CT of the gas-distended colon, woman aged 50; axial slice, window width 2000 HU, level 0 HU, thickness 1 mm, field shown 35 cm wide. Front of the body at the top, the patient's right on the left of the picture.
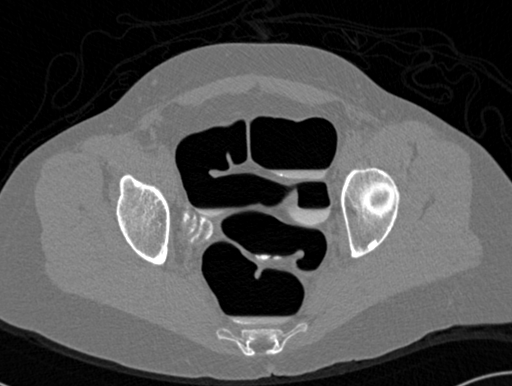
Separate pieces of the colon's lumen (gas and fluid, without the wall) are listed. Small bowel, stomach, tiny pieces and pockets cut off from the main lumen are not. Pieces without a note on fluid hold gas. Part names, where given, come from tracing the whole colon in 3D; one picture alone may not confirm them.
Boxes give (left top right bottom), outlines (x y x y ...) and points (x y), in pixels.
The fluid lies against the back wall of the bowel, so the patient is supine (face up).
The slice lies about 11 cm below the iliac crests. Colon lumen: 5 pieces.
1. Sigmoid colon, near the midline: outline (238 121 245 126 245 159 235 163 226 151 228 167 210 168 207 173 214 179 254 175 287 191 271 205 259 201 229 205 216 215 200 211 189 200 184 187 176 162 177 147 190 135 229 127); 2.7 cm wide; under 5% fluid, tagged (240 HU), up to 6 mm deep, fluid at (198 207 225 215).
2. Rectum near the sigmoid colon, across the midline: outline (220 242 232 245 256 266 253 272 256 280 268 269 289 273 297 279 303 295 291 320 281 324 243 324 228 317 202 270 205 251); 3.4 cm wide; fluid fills about 10%, tagged bright, near 250 HU, up to 7 mm deep, fluid at (228 314 294 324).
3. Sigmoid colon, near the midline: outline (245 212 268 215 286 225 319 231 325 240 325 251 318 265 312 269 300 268 297 261 305 255 301 248 289 254 251 252 229 237 223 231 222 222); 2.7 cm wide; gas-filled; some tagged residue lies along the wall.
4. Sigmoid colon, on the patient's left: (250 117 336 176); 3.7 cm wide; fluid fills about 10%, tagged (300 HU), up to 6 mm deep, fluid at (272 168 325 176).
5. Sigmoid colon, on the patient's left: (297 182 330 224); 2.2 cm wide; 45% of it is fluid, tagged (410 HU), up to 14 mm deep, fluid at (297 205 330 224).
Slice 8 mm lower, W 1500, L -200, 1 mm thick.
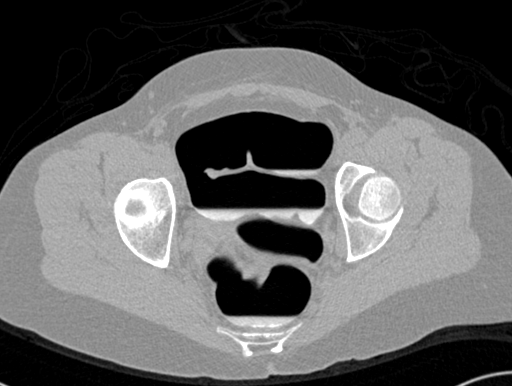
The open lumen of the colon shows in 3 places.
1. Sigmoid colon, across the midline: (176 112 332 223); 3.6 cm wide; fluid fills about 10%, tagged bright, near 330 HU, up to 13 mm deep, fluid at (194 205 323 223).
2. Rectum near the sigmoid colon, near the midline: (208 260 310 325); 3.1 cm wide; fluid fills about 15%, tagged bright, near 270 HU, up to 8 mm deep, fluid at (225 314 298 325).
3. Sigmoid colon, near the midline: outline (252 221 270 221 285 227 311 230 321 240 321 252 312 261 300 254 257 247 247 242 238 231 241 225); 1.9 cm wide.
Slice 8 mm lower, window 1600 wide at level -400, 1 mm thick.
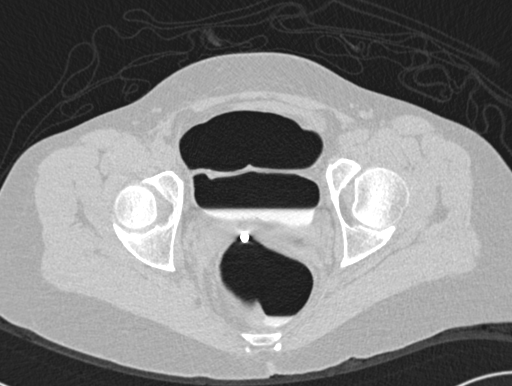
Colon lumen: 3 pieces.
1. Sigmoid colon, across the midline: (180 111 321 170); 3.8 cm wide.
2. Sigmoid colon, across the midline: (194 172 318 225); 3.3 cm wide; 30% of it is fluid, contrast-tagged, about 330 HU, up to 14 mm deep, fluid at (199 206 315 225).
3. Rectum, near the midline: outline (250 236 264 248 302 264 310 273 309 294 287 322 267 318 257 298 245 300 223 280 224 254 238 237 239 245 252 244); 3.7 cm wide; fluid fills about 5%, contrast-tagged, about 230 HU, up to 7 mm deep, fluid at (266 314 293 323).